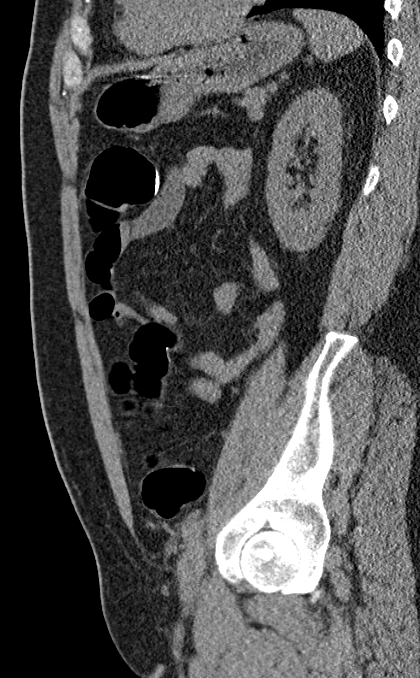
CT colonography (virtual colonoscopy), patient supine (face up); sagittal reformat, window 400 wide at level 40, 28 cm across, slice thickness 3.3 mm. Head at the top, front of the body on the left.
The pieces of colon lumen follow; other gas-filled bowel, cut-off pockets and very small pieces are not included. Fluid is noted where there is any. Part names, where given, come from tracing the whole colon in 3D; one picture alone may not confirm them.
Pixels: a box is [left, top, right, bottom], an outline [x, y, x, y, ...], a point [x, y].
The plane lies 7 cm left of the midline. Colon lumen: 5 pieces.
1. Transverse colon: [86, 147, 158, 205]; 3.4 cm wide; under 5% fluid, contrast-tagged, about 840 HU, up to 3 mm deep, fluid at [154, 172, 158, 189].
2. Transverse colon: [90, 205, 114, 222]; 0.8 cm wide.
3. Sigmoid colon: [114, 371, 126, 384]; 0.7 cm wide.
4. Sigmoid colon near the descending colon: outline [153, 325, 166, 332, 170, 340, 163, 348, 165, 358, 163, 369, 148, 393, 140, 386, 138, 375, 142, 362, 133, 357, 132, 347, 139, 332, 147, 326]; 2.0 cm wide.
5. Sigmoid colon: [143, 470, 203, 517]; 2.6 cm wide.